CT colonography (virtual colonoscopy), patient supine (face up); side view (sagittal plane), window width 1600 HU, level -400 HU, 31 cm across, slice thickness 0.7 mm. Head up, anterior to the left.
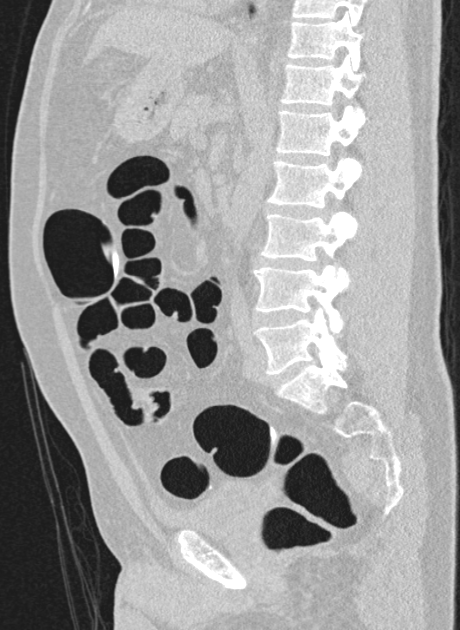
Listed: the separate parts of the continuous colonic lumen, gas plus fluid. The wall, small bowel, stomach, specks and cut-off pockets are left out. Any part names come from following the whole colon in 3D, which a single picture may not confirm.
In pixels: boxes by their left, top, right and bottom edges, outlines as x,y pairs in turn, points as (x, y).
The plane lies 1 cm left of the midline. Colon lumen: 6 pieces.
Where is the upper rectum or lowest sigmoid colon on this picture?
Sigmoid colon near the rectum, (l=194, t=406, r=269, b=476), 3.5 cm wide, gas, with bright residue at its wall; (l=275, t=437, r=301, b=463), 1.4 cm wide, filled with gas.
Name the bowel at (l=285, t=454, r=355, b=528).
Rectum, 3.1 cm wide, no fluid.
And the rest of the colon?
Transverse colon, (l=44, t=210, r=118, b=296), 3.9 cm wide, a little fluid, tagged (960 HU), up to 5 mm deep, fluid at (l=111, t=255, r=118, b=272).
Sigmoid colon, (l=161, t=457, r=208, b=498), 2.5 cm wide, no fluid.
Rectum, (l=263, t=508, r=329, b=548), 2.5 cm wide, filled with gas.